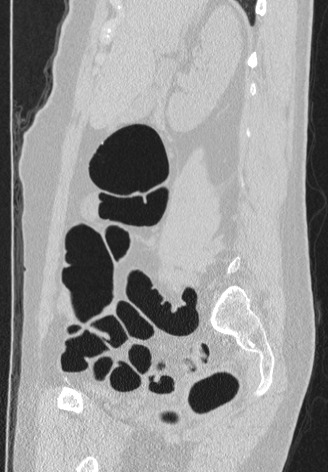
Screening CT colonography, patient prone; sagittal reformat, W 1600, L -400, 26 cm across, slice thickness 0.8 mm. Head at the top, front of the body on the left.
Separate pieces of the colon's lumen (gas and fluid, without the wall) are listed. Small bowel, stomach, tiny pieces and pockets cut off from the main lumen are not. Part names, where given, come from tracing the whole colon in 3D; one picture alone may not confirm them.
Pixels: a box is [left, top, right, bottom], an outline [x, y, x, y, ...], a point [x, y].
The plane lies 4 cm right of the midline. 3 separate pieces of colon lumen.
Cecum at [62, 225, 112, 322]: 3.5 cm wide, gas only. Transverse colon at [89, 125, 168, 194]: 5.0 cm wide, gas only. Rectum near the sigmoid colon at [189, 373, 237, 412]: 2.3 cm wide, gas only.